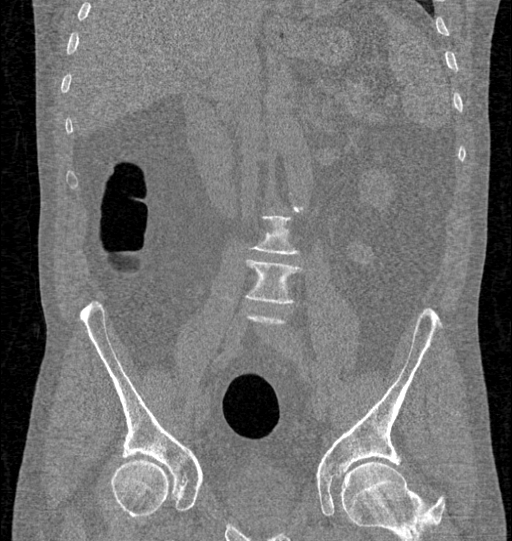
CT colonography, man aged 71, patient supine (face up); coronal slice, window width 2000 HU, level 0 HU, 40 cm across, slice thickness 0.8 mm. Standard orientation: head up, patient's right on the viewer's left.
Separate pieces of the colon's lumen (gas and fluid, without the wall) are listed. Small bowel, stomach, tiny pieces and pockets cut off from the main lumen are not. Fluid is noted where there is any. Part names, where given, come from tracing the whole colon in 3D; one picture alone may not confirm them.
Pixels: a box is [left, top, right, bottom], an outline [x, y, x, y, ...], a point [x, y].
2 separate pieces of colon lumen.
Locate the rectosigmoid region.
Near the midline, [223, 375, 278, 438], 4.2 cm wide.
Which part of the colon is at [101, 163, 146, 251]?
Ascending colon, 3.4 cm wide.